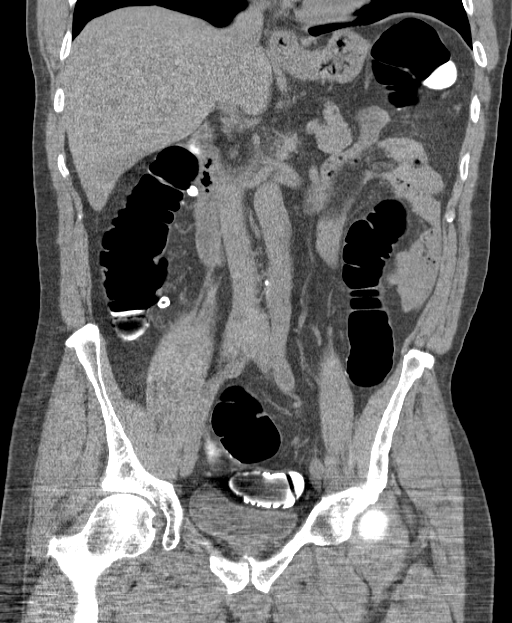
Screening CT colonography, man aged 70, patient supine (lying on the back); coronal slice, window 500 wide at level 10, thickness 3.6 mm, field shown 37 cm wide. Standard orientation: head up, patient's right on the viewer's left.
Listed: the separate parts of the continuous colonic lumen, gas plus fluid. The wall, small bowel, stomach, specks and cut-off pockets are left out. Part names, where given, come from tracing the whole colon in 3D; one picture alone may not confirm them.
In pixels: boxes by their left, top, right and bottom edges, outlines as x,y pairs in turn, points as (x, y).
10 separate pieces of colon lumen.
| Part | Side | Place | Width | Content |
| --- | --- | --- | --- | --- |
| ascending colon near the cecum | on the patient's right | outline (145,175,181,193,181,197,174,210,154,205,171,213,170,221,152,214,148,217,166,227,161,250,150,257,153,266,159,267,162,261,165,266,160,284,153,291,155,299,140,313,146,318,145,326,135,337,126,338,117,331,112,317,138,313,134,309,113,312,111,304,125,304,128,300,108,295,106,281,110,269,103,264,102,255,111,251,104,244,107,233,116,228,115,221,128,207,130,198,136,196,135,189) | 3.3 cm | gas, with bright residue at its wall |
| ascending colon near the hepatic flexure | on the patient's right | outline (173,147,180,147,187,152,188,150,194,152,196,168,188,181,188,184,193,188,192,190,180,189,150,170,151,165,156,162,159,155,167,148) | 2.5 cm | gas, with bright residue at its wall |
| sigmoid colon | near the midline | outline (228,390,240,390,255,401,259,409,254,413,254,418,257,421,267,418,273,425,278,444,269,456,242,461,222,442,225,435,215,431,213,413,216,406,235,405,239,401,224,396) | 3.0 cm | filled with gas |
| sigmoid colon | near the midline | (l=230, t=470, r=303, b=507) | 2.4 cm | part gas, part fluid |
| descending colon | on the patient's left | outline (383,202,394,202,400,207,400,230,389,243,387,256,378,257,382,262,375,283,351,287,344,278,344,268,366,268,344,259,344,249,350,244,346,238,352,226,360,221,364,221,370,230,375,231,374,223,368,218,371,214,379,213,376,209) | 2.4 cm | gas only |
| sigmoid-descending junction | on the patient's left | (l=348, t=312, r=392, b=384) | 2.9 cm | gas only |
| descending colon | on the patient's left | (l=353, t=298, r=378, b=307) | 0.7 cm | gas only |
| left colic (splenic) flexure | on the patient's left | outline (408,19,421,21,432,29,448,54,447,59,421,77,408,65,390,63,372,55,374,46,384,33) | 3.3 cm | no fluid |
| descending colon running into the left colic (splenic) flexure | on the patient's left | outline (375,63,399,71,412,82,410,83,413,84,405,89,409,90,408,93,410,94,410,97,407,99,409,101,402,102,398,99,397,101,392,97,393,94,398,94,403,91,402,88,393,87,398,87,401,84,397,82,380,82,375,72) | 1.2 cm | gas-filled, no fluid |
| left colic (splenic) flexure running into the transverse colon | on the patient's left | (l=424, t=63, r=456, b=88) | 1.5 cm | filled with fluid, tagged (1150 HU) |